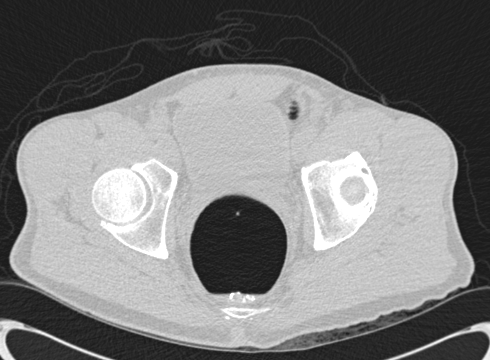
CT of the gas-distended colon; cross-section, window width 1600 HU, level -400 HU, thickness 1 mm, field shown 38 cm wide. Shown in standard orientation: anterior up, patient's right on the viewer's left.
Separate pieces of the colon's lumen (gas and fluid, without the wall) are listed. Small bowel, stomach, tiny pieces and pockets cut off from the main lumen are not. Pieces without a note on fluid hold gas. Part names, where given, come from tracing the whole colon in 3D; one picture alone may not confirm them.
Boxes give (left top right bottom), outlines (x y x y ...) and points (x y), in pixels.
Position: supine, as the fluid layers on the back side.
Height: about 13 cm below the top of the iliac crests. The open lumen of the colon shows in one place.
| Part | Side | Place | Width | Content |
| --- | --- | --- | --- | --- |
| rectum | near the midline | (191 196 286 301) | 7.4 cm | fluid fills about 5%, about 120 HU, up to 9 mm deep, fluid at (212 291 261 301) |